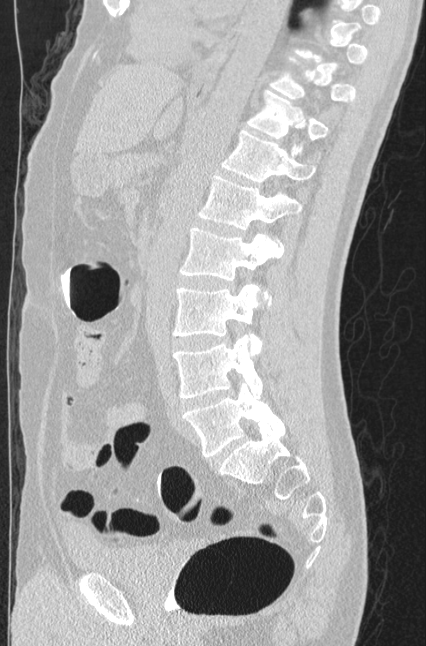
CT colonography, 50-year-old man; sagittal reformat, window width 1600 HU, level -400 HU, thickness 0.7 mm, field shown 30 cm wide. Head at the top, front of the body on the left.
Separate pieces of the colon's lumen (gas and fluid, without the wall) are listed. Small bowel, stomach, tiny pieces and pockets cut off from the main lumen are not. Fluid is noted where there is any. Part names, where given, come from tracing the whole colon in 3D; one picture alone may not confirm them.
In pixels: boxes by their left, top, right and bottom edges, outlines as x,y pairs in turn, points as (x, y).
The fluid lies against the anterior wall of the bowel, so the patient is prone.
The plane lies 2 cm left of the midline. Colon lumen: 5 pieces.
1. Colonic loop: (l=61, t=263, r=118, b=321); 3.3 cm wide; 10% of it is fluid, tagged (1160 HU), up to 8 mm deep, fluid at (l=61, t=269, r=72, b=307).
2. Colonic loop: (l=157, t=467, r=193, b=512); 2.3 cm wide; 5% of it is fluid, contrast-tagged, about 480 HU, up to 3 mm deep, fluid at (l=157, t=474, r=161, b=495).
3. Rectum: (l=165, t=538, r=293, b=614); 5.2 cm wide; a little fluid, tagged bright, near 1060 HU, up to 11 mm deep, fluid at (l=165, t=589, r=180, b=607).
4. Colonic loop: (l=183, t=502, r=200, b=520); 0.6 cm wide.
5. Colonic loop: (l=212, t=508, r=230, b=523); 0.9 cm wide.